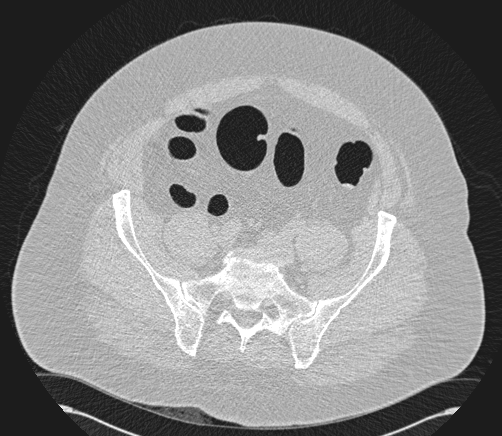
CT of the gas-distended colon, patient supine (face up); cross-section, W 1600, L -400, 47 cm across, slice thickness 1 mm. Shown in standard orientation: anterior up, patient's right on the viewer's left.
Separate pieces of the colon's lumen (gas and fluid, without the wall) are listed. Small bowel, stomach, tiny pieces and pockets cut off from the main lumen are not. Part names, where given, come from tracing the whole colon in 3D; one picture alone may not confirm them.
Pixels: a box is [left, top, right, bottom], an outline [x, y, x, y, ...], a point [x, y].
Level: about 6 cm below the iliac crests. Colon lumen: 3 pieces.
| Part | Side | Place | Width | Content |
| --- | --- | --- | --- | --- |
| sigmoid colon | near the midline | [217, 106, 267, 170] | 3.7 cm | no fluid |
| sigmoid colon | on the patient's left | [274, 133, 303, 185] | 2.8 cm | no fluid |
| sigmoid colon | on the patient's left | [335, 141, 371, 184] | 2.6 cm | gas-filled, no fluid |